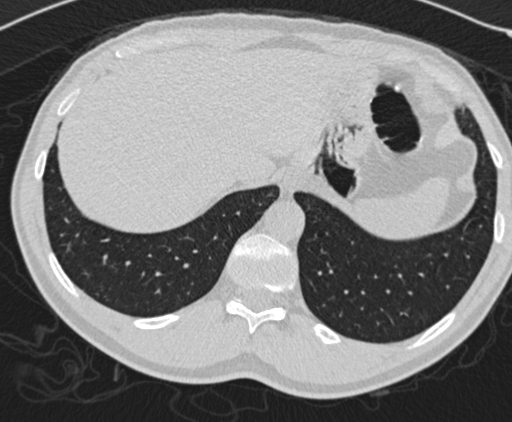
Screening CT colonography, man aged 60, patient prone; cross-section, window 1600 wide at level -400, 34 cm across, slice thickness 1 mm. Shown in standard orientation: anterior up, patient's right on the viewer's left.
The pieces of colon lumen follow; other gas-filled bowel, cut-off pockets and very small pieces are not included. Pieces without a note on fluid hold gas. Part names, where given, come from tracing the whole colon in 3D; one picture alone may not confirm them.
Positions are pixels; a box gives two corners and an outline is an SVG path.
Height: about 15 cm above the iliac crests. Colon lumen: one piece.
1. Left colic (splenic) flexure, on the patient's left: x1=371 y1=85 x2=419 y2=151; 2.2 cm wide.
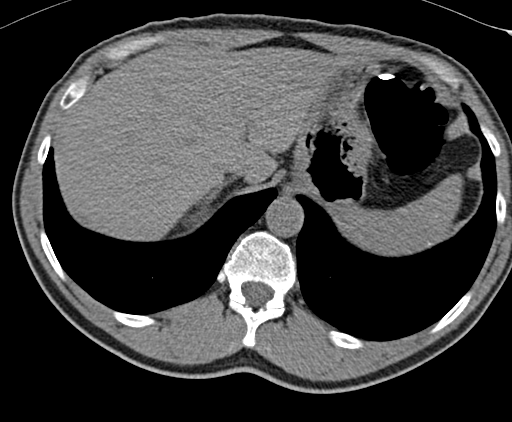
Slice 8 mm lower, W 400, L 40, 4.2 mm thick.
Colon lumen: one piece.
1. Left colic (splenic) flexure, on the patient's left: x1=366 y1=78 x2=446 y2=172; 4.0 cm wide; gas, with bright residue at its wall.
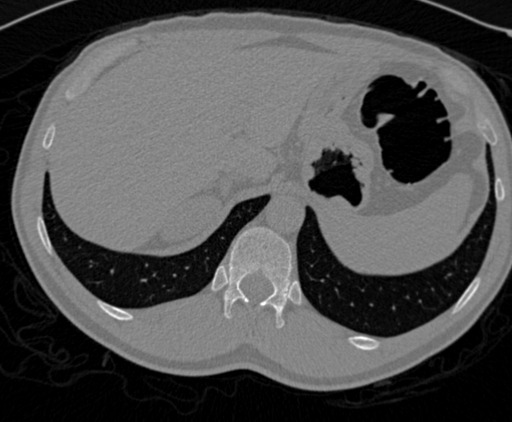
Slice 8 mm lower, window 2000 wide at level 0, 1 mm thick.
One piece of colon lumen.
1. Left colic (splenic) flexure, on the patient's left: x1=361 y1=76 x2=450 y2=182; 4.1 cm wide.